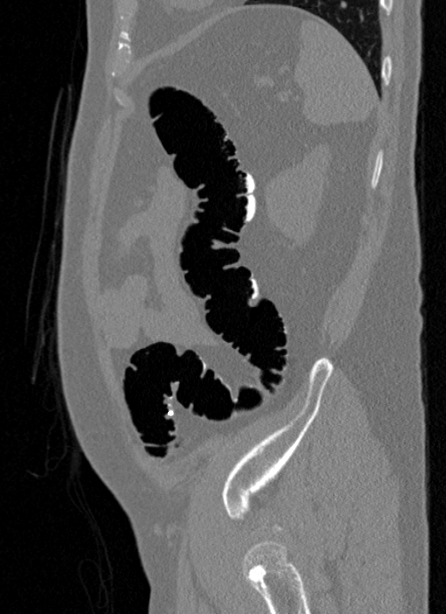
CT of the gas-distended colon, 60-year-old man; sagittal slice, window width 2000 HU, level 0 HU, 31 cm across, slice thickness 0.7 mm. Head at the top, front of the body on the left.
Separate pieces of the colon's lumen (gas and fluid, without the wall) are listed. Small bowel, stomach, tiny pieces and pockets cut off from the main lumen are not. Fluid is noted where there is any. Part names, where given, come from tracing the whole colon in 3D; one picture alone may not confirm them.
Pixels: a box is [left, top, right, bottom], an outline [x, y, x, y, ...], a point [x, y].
Position: supine, as the fluid layers on the posterior side.
The plane lies 11 cm left of the midline. The open lumen of the colon shows in 3 places.
1. Sigmoid colon near the descending colon: outline [159, 342, 171, 344, 178, 357, 191, 350, 201, 363, 199, 377, 202, 379, 211, 370, 233, 404, 239, 401, 242, 389, 255, 390, 259, 402, 251, 408, 234, 406, 226, 418, 208, 418, 205, 413, 199, 415, 194, 411, 192, 402, 186, 408, 177, 398, 180, 382, 170, 381, 171, 395, 162, 393, 167, 410, 162, 416, 172, 421, 173, 430, 167, 433, 174, 437, 165, 444, 144, 441, 127, 403, 125, 374, 129, 367, 133, 371, 138, 369, 131, 362, 137, 351]; 2.8 cm wide; gas-filled; some tagged residue lies along the wall.
2. Sigmoid colon: [146, 447, 166, 455]; 0.7 cm wide.
3. Descending colon: outline [165, 88, 188, 93, 212, 113, 222, 140, 234, 147, 226, 160, 236, 160, 234, 171, 254, 182, 253, 216, 238, 231, 220, 228, 236, 241, 211, 238, 209, 246, 238, 253, 222, 269, 246, 268, 257, 286, 256, 297, 248, 295, 246, 304, 270, 301, 281, 319, 285, 342, 273, 349, 285, 350, 284, 363, 268, 369, 280, 378, 268, 383, 270, 389, 263, 370, 250, 361, 252, 354, 240, 353, 208, 324, 206, 301, 212, 295, 194, 293, 185, 278, 182, 242, 189, 226, 200, 221, 196, 212, 205, 210, 199, 204, 209, 198, 198, 194, 204, 182, 189, 187, 180, 178, 177, 154, 168, 153, 158, 136, 154, 123, 163, 113, 151, 116, 150, 98]; 3.8 cm wide; about 5% fluid, tagged (1060 HU), up to 10 mm deep, fluid at [242, 174, 255, 221] and [248, 274, 257, 297].